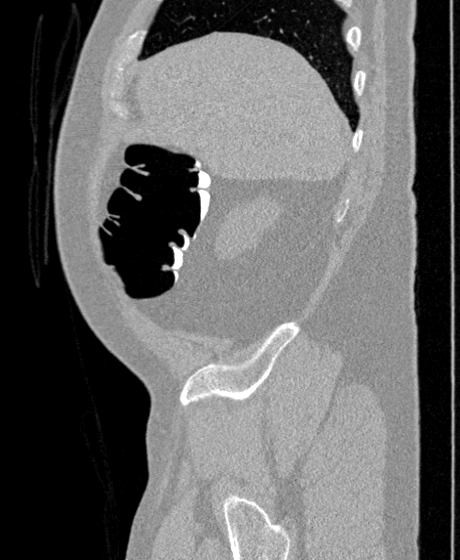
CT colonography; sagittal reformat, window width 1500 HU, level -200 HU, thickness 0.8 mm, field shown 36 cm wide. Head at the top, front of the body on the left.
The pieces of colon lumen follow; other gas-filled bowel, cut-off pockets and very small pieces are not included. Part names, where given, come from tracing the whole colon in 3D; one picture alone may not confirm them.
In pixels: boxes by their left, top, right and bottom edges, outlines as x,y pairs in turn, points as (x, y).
Patient supine (face up): fluid settles along the back wall.
The plane lies 10 cm right of the midline. The open lumen of the colon shows in one place.
1. Ascending colon: outline (136,144,188,156,200,165,187,167,187,171,203,171,209,178,205,187,208,206,203,219,198,221,191,237,182,227,176,230,188,240,187,247,180,250,177,280,160,294,149,297,132,297,127,293,116,266,105,260,99,230,112,236,103,224,106,219,117,226,121,224,110,217,119,219,120,215,108,209,117,188,124,189,136,201,143,198,120,180,126,169,144,176,150,174,139,168,145,167,145,163,130,165,125,160,126,149); 5.4 cm wide; 5% of it is fluid, tagged bright, near 1060 HU, up to 11 mm deep, fluid at (l=193, t=161, r=200, b=166), (l=196, t=171, r=209, b=220) and (l=171, t=235, r=188, b=281).